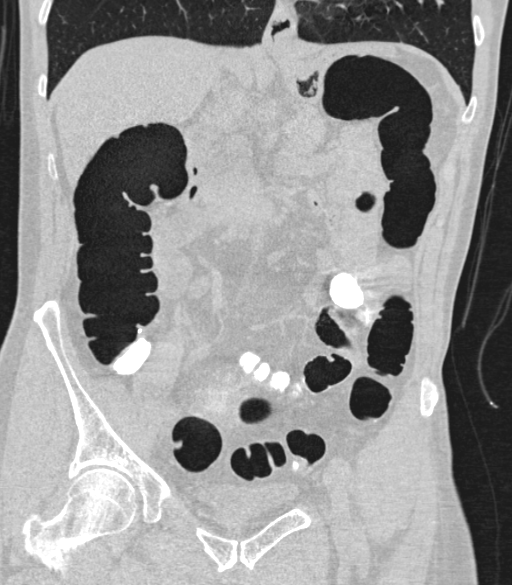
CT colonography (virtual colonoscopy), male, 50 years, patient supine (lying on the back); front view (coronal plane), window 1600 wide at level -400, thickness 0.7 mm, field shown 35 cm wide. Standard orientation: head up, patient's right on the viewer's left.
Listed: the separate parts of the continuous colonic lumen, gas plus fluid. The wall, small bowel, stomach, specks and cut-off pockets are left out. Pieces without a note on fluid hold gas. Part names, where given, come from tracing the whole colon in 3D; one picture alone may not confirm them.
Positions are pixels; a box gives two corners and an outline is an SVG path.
The open lumen of the colon shows in 10 places.
Hepatic flexure running into the ascending colon, on the patient's right, at outline M150 124L172 126L181 135L187 180L172 198H163L151 182L153 198L146 205L125 190L120 193L129 208L149 218L148 230L140 234L149 236L151 248L139 256L149 257L151 266L138 271L153 273L156 287L144 294L154 295L158 308L146 324L136 322L135 338L103 363L89 346L97 337L87 335L83 324L98 315L80 305L77 257L84 244L74 196L107 140Z: 4.2 cm wide. Ascending colon, on the patient's right, at outline M139 339H144L150 344L148 355L140 366L135 370L130 371L129 373H120L115 368V363Z: 1.4 cm wide, filled with fluid, tagged (2940 HU). Sigmoid colon, on the patient's right, at x1=173 y1=417 x2=220 y2=471: 2.6 cm wide. Sigmoid colon, near the midline, at x1=231 y1=444 x2=270 y2=479: 1.4 cm wide. Sigmoid colon, near the midline, at x1=241 y1=399 x2=268 y2=421: 1.4 cm wide. Sigmoid colon, near the midline, at x1=265 y1=443 x2=285 y2=465: 0.8 cm wide. Sigmoid colon, on the patient's left, at x1=287 y1=431 x2=324 y2=463: 1.7 cm wide. Descending colon running into the splenic flexure, on the patient's left, at outline M345 56H372L395 64L408 72L429 98L431 119L421 153L433 176L434 200L420 234L408 247H395L386 241L382 224L384 197L394 180L388 178L382 165L384 147L378 128L385 117L400 107L394 105L379 116L363 118L330 115L323 104L325 76L331 65Z: 4.2 cm wide. Sigmoid colon, on the patient's left, at x1=350 y1=377 x2=390 y2=418: 2.4 cm wide. Junction of the sigmoid and descending colon, on the patient's left, at x1=368 y1=297 x2=412 y2=375: 2.9 cm wide.